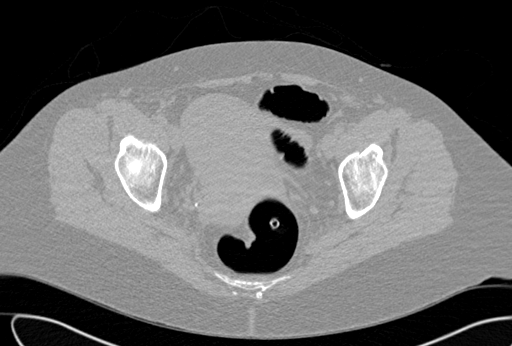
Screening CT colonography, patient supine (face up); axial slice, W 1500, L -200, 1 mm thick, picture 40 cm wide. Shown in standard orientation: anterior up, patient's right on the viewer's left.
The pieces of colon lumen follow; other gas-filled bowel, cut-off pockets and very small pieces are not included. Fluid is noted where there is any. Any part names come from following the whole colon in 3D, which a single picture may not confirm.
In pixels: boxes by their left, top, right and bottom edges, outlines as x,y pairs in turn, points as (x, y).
Height: about 12 cm below the iliac crests. 3 separate pieces of colon lumen.
1. Upper rectum or lowest sigmoid colon, near the midline: outline (265,201,278,202,293,215,297,226,293,252,286,263,274,271,235,270,221,259,218,244,221,238,230,236,242,241,244,247,249,249,256,240,249,218,252,210); 3.3 cm wide.
2. Sigmoid colon, on the patient's left: (l=260, t=85, r=327, b=121); 2.5 cm wide.
3. Sigmoid colon, on the patient's left: outline (276,131,278,131,279,134,281,133,279,137,280,138,283,138,285,136,286,138,289,138,289,143,296,143,299,147,303,149,302,153,305,159,301,165,298,165,289,160,287,161,285,158,285,152,277,148,273,136,273,133); 1.4 cm wide.